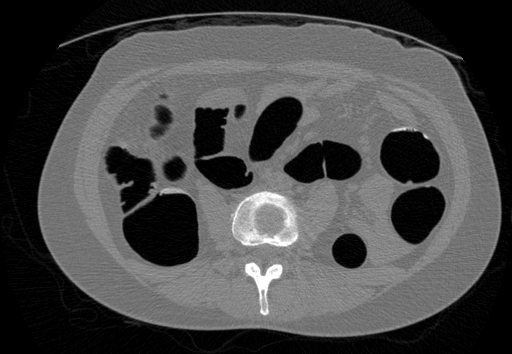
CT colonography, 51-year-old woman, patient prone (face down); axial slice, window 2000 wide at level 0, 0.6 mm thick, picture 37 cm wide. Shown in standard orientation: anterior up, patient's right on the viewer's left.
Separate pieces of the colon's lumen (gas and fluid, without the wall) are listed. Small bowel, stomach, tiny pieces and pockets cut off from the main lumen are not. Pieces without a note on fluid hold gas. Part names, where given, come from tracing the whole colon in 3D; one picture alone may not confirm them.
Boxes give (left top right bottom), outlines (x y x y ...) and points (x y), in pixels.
Level: about 4 cm above the iliac crests. The open lumen of the colon shows in 7 places.
1. Ascending colon near the cecum, on the patient's right: outline (113 147 120 148 135 159 147 160 150 163 153 176 153 180 148 185 152 187 148 188 147 194 125 211 122 206 126 201 122 200 122 190 131 187 134 181 131 179 119 183 117 173 108 170 107 157); 1.7 cm wide.
2. Ascending colon, on the patient's right: (123 188 198 265); 4.7 cm wide; under 5% fluid, tagged (320 HU), up to 6 mm deep, fluid at (161 188 185 195).
3. Cecum near the ascending colon, on the patient's right: (159 109 169 123); 0.7 cm wide.
4. Transverse colon near the right colic (hepatic) flexure, on the patient's right: (165 158 184 179); 1.2 cm wide.
5. Descending colon, on the patient's left: (333 234 365 267); 2.3 cm wide.
6. Transverse colon, on the patient's left: (381 127 438 182); 3.5 cm wide; fluid fills about 5%, contrast-tagged, about 270 HU, up to 4 mm deep, fluid at (392 127 416 132).
7. Transverse colon, on the patient's left: (391 187 444 243); 3.3 cm wide.